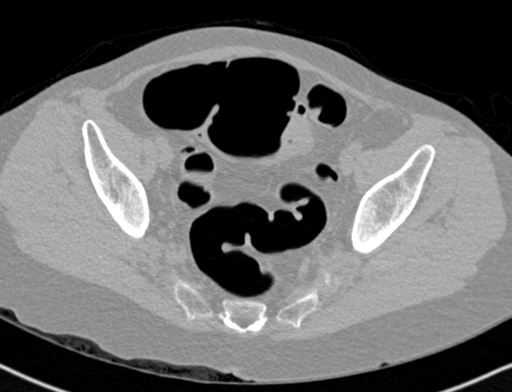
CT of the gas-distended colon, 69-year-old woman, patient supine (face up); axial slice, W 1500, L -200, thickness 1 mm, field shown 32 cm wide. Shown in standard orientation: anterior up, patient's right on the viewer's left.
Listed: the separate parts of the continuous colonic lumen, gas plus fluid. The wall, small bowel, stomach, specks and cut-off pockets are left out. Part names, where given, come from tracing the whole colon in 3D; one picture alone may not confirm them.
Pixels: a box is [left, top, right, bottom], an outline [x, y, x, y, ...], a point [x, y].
Height: about 9 cm below the top of the iliac crests. The open lumen of the colon shows in 6 places.
| Part | Side | Place | Width | Content |
| --- | --- | --- | --- | --- |
| cecum near the ascending colon | near the midline | [143, 58, 298, 155] | 4.5 cm | no fluid |
| sigmoid colon | on the patient's right | [178, 183, 208, 206] | 1.2 cm | filled with gas |
| sigmoid colon | on the patient's right | [185, 153, 212, 170] | 1.0 cm | gas only |
| sigmoid colon near the rectum | across the midline | outline [288, 185, 306, 189, 323, 205, 324, 224, 311, 240, 297, 247, 265, 252, 253, 245, 246, 231, 242, 244, 223, 241, 220, 245, 224, 254, 240, 252, 253, 259, 260, 274, 270, 278, 266, 289, 240, 295, 220, 285, 199, 267, 190, 239, 196, 219, 213, 208, 247, 203, 261, 208, 269, 222, 279, 210, 300, 221, 303, 214, 297, 208, 305, 206, 310, 197, 284, 199, 282, 189] | 2.4 cm | gas-filled, no fluid |
| sigmoid colon | on the patient's left | outline [318, 85, 338, 94, 344, 101, 345, 114, 342, 121, 337, 125, 321, 121, 319, 119, 323, 108, 321, 105, 310, 106, 309, 104, 310, 100, 308, 95, 311, 90] | 1.5 cm | gas-filled, no fluid |
| sigmoid colon | on the patient's left | [317, 165, 336, 179] | 0.7 cm | gas only |